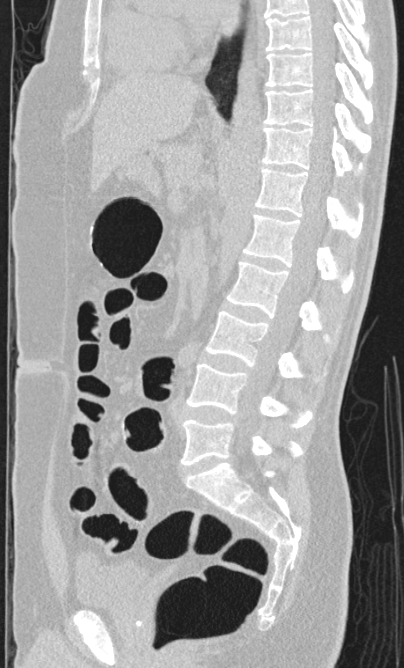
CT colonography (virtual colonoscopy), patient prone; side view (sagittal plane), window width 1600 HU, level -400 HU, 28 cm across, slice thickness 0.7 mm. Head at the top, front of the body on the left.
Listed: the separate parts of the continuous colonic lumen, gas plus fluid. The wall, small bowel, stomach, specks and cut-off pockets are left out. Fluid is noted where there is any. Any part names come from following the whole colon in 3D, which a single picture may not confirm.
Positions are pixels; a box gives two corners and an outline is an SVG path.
The plane lies in the midline. Colon lumen: 7 pieces.
Transverse colon at x1=90 y1=198 x2=161 y2=277: 4.5 cm wide. Sigmoid colon at outline M116 469L123 470L127 476L134 479L138 488L145 494L146 505L143 518L138 519L129 514L117 503L112 495L109 479L112 472Z: 1.8 cm wide. Sigmoid colon at x1=125 y1=408 x2=162 y2=451: 2.1 cm wide. Sigmoid colon at x1=145 y1=512 x2=192 y2=558: 2.5 cm wide. Rectum at x1=154 y1=566 x2=261 y2=647: 4.0 cm wide. Upper rectum or lowest sigmoid colon at x1=195 y1=515 x2=230 y2=554: 1.9 cm wide. Upper rectum or lowest sigmoid colon at outline M240 539H251L258 543L266 553L267 564L264 573H260L250 569L249 567L233 562L232 560L223 558L224 553Z: 1.9 cm wide.